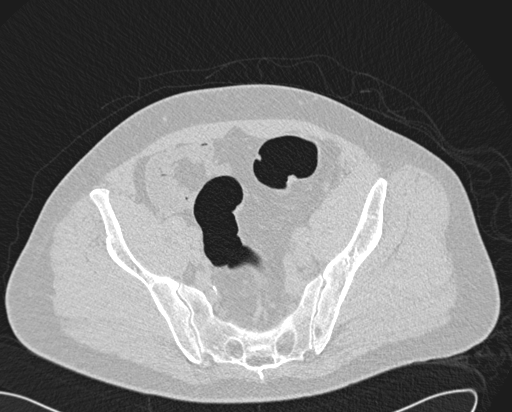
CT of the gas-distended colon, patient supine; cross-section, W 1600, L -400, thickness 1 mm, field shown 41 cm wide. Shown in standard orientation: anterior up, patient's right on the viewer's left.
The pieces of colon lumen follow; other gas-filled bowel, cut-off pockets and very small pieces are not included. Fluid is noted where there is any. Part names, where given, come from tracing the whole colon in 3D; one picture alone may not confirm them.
In pixels: boxes by their left, top, right and bottom edges, outlines as x,y pairs in turn, points as (x, y).
Level: about 9 cm below the top of the iliac crests. 2 separate pieces of colon lumen.
| Part | Side | Place | Width |
| --- | --- | --- | --- |
| colon | near the midline | outline (222,176,233,178,241,188,240,202,231,211,237,227,235,234,255,260,248,258,248,261,231,267,227,263,215,265,207,256,203,231,194,213,196,199,203,187,212,179) | 3.0 cm |
| colon | on the patient's left | (l=254, t=136, r=316, b=187) | 3.1 cm |